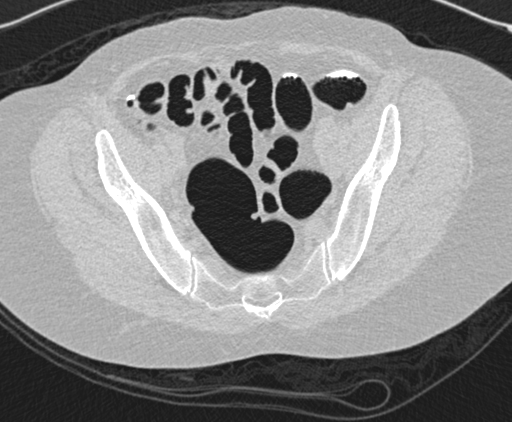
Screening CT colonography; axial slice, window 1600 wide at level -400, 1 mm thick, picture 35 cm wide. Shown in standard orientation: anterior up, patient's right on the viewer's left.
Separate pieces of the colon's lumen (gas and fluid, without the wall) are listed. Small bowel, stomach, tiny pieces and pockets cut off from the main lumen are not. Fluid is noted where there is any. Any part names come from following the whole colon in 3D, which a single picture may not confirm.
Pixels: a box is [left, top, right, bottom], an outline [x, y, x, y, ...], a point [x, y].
Patient prone (face down): fluid settles along the anterior wall.
The slice lies about 8 cm below the top of the iliac crests. The open lumen of the colon shows in 4 places.
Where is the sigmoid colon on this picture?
On the patient's left, [276, 73, 311, 129], 2.3 cm wide, 5% of it is fluid, contrast-tagged, about 600 HU, up to 5 mm deep, fluid at [284, 73, 296, 79]; on the patient's left, [280, 171, 330, 218], 2.8 cm wide; on the patient's left, [314, 71, 365, 108], 2.1 cm wide, fluid fills about 15%, tagged bright, near 920 HU, up to 6 mm deep, fluid at [327, 71, 357, 79].
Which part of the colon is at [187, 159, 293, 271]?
Rectum near the sigmoid colon, 4.2 cm wide.
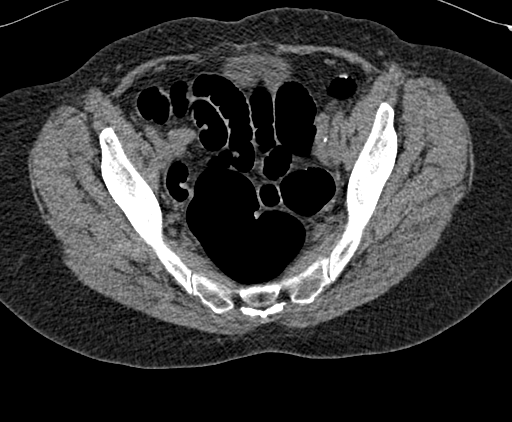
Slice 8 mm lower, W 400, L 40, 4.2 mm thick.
Colon lumen: 4 pieces.
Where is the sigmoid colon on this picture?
On the patient's left, [276, 85, 314, 150], 2.5 cm wide; on the patient's left, [281, 170, 333, 213], 2.6 cm wide; on the patient's left, [333, 80, 351, 94], 0.8 cm wide.
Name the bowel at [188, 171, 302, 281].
Rectum near the sigmoid colon, 4.3 cm wide.
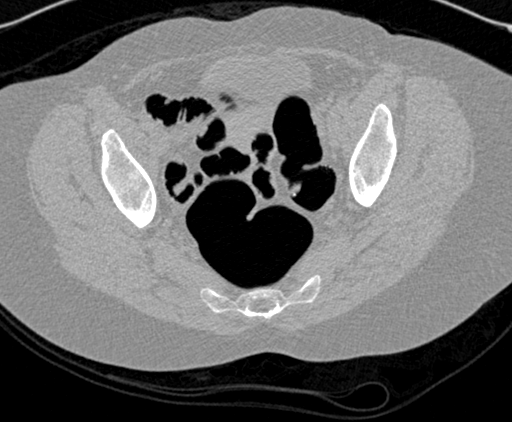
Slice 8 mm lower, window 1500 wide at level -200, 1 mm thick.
The open lumen of the colon shows in 2 places.
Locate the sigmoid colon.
On the patient's left, outline [290, 97, 301, 99, 307, 105, 321, 150, 318, 160, 304, 163, 300, 170, 324, 167, 330, 169, 335, 177, 333, 191, 318, 208, 312, 210, 293, 199, 301, 190, 302, 181, 291, 182, 281, 170, 287, 157, 279, 150, 273, 123, 280, 104], 2.7 cm wide.
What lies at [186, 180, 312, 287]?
Rectum near the sigmoid colon, 4.4 cm wide.